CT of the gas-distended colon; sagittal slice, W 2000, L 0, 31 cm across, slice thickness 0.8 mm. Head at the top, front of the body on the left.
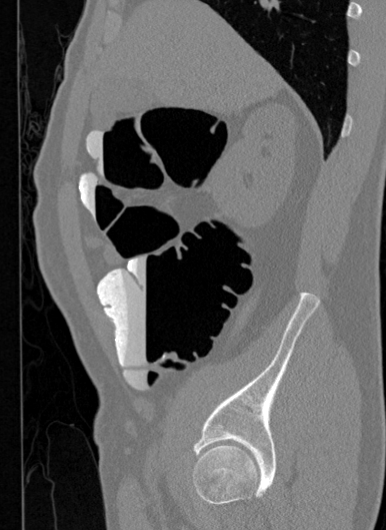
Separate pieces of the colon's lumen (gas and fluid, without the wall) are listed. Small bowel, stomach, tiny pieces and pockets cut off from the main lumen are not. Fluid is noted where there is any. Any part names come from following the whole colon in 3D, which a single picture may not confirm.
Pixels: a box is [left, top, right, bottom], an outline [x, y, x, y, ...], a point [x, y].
Patient prone (face down): fluid settles along the anterior wall.
The plane lies 7 cm right of the midline. 6 separate pieces of colon lumen.
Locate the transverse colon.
Outline [80, 183, 94, 183, 97, 186, 107, 188, 110, 190, 111, 195, 122, 204, 122, 208, 119, 212, 102, 230, 97, 220, 93, 218, 91, 212, 80, 199, 78, 189, 78, 184], 2.2 cm wide, fluid fills about 35%, tagged bright, near 720 HU, up to 15 mm deep, fluid at [78, 183, 96, 215]; outline [126, 119, 133, 120, 133, 129, 143, 144, 139, 145, 140, 149, 149, 155, 148, 162, 154, 164, 162, 174, 162, 182, 156, 188, 125, 187, 105, 176, 99, 176, 96, 169, 98, 162, 88, 152, 86, 138, 91, 131, 110, 132, 116, 122], 3.7 cm wide, 15% of it is fluid, tagged (460 HU), up to 16 mm deep, fluid at [86, 130, 105, 176]; [107, 206, 178, 258], 3.7 cm wide; transverse colon running into the hepatic flexure, [141, 108, 226, 187], 4.5 cm wide.
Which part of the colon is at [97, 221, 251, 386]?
Stretch from the ascending colon to the cecum, 7.3 cm wide, 30% of it is fluid, tagged bright, near 660 HU, up to 42 mm deep, fluid at [97, 256, 149, 386].
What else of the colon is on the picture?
Cecum, [162, 360, 183, 368], 0.5 cm wide.